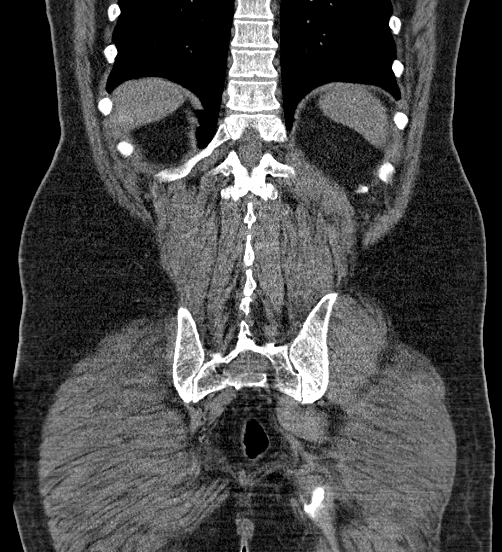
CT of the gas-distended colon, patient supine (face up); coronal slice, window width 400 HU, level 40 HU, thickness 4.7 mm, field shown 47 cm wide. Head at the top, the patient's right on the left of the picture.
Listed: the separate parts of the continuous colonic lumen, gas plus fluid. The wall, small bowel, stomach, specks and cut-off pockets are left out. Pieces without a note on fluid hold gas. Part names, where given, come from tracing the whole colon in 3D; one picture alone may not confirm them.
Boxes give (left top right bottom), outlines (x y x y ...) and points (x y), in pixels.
One piece of colon lumen.
Rectum, near the midline, at outline (249 427 250 427 251 428 251 429 253 431 255 431 258 428 257 427 259 429 259 430 263 434 263 437 264 438 265 438 265 441 264 442 264 445 263 445 262 446 261 446 260 447 261 448 260 449 258 449 258 448 257 447 256 447 255 448 255 451 256 452 255 453 254 453 252 455 252 454 250 452 249 452 249 451 247 448 247 447 248 446 247 445 247 441 246 440 246 438 247 437 247 435 249 433 248 432 248 431 250 428): 1.6 cm wide.